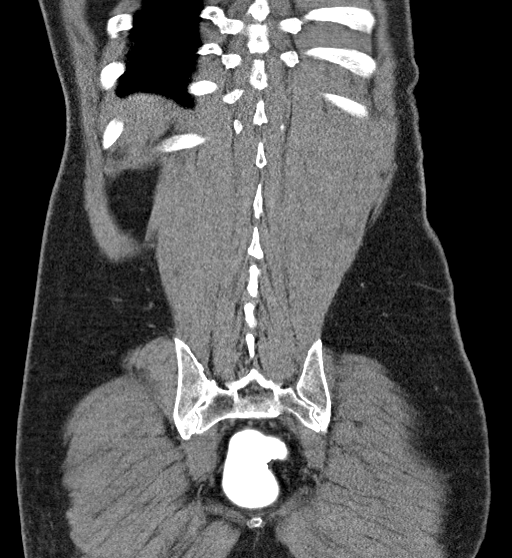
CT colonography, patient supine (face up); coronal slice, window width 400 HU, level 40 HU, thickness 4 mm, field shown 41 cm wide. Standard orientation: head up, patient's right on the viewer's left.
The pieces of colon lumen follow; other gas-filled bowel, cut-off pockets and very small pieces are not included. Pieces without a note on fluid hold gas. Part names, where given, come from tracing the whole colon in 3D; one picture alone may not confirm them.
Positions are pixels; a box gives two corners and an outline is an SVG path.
Colon lumen: one piece.
1. Colonic loop, near the midline: x1=223 y1=431 x2=285 y2=507; 3.8 cm wide; filled with fluid, tagged bright, near 940 HU.